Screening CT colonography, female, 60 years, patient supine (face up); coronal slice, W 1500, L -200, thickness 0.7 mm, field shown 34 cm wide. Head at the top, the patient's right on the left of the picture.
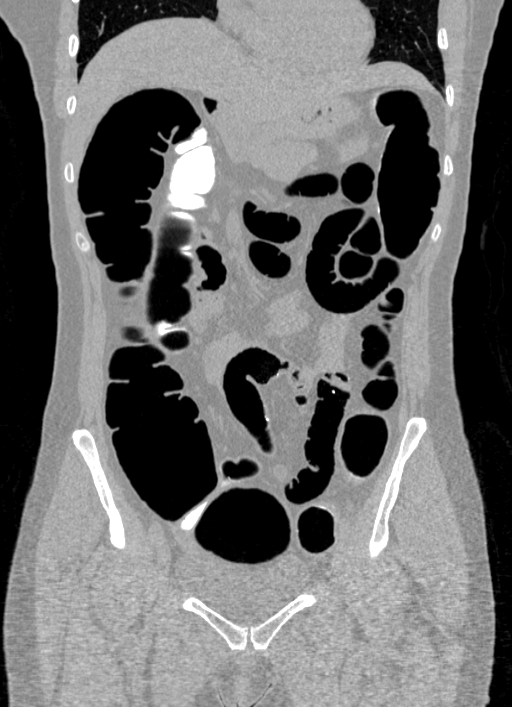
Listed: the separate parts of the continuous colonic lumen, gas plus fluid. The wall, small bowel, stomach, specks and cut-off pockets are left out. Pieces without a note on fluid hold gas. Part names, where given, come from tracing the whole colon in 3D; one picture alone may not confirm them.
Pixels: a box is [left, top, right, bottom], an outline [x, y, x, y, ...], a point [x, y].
7 separate pieces of colon lumen.
1. Stretch from the transverse colon to the ascending colon, on the patient's right: outline [149, 89, 171, 90, 192, 107, 196, 126, 206, 132, 203, 144, 212, 151, 214, 179, 200, 194, 203, 206, 174, 205, 171, 174, 182, 155, 176, 146, 187, 138, 172, 142, 178, 124, 168, 138, 156, 132, 167, 147, 149, 150, 162, 157, 162, 174, 155, 187, 146, 188, 148, 198, 134, 200, 150, 208, 139, 226, 150, 233, 149, 258, 138, 278, 118, 281, 108, 275, 114, 264, 97, 255, 88, 230, 86, 219, 105, 213, 83, 211, 80, 171, 110, 108]; 4.7 cm wide; about 15% fluid, tagged bright, near 1460 HU, fluid at [170, 129, 214, 208].
2. Ascending colon near the cecum, on the patient's right: [106, 345, 216, 519]; 5.9 cm wide; gas, with bright residue at its wall.
3. Transverse colon, on the patient's right: [150, 213, 190, 348]; 2.5 cm wide; 5% of it is fluid, tagged (480 HU), fluid at [175, 213, 189, 216] and [158, 330, 185, 337].
4. Cecum, near the midline: [196, 488, 289, 562]; 4.9 cm wide; gas, with bright residue at its wall.
5. Sigmoid colon, on the patient's left: [299, 507, 333, 551]; 2.2 cm wide.
6. Junction of the sigmoid and descending colon, on the patient's left: [341, 415, 386, 475]; 2.9 cm wide.
7. Descending colon running into the splenic flexure, on the patient's left: [376, 90, 439, 257]; 4.0 cm wide.